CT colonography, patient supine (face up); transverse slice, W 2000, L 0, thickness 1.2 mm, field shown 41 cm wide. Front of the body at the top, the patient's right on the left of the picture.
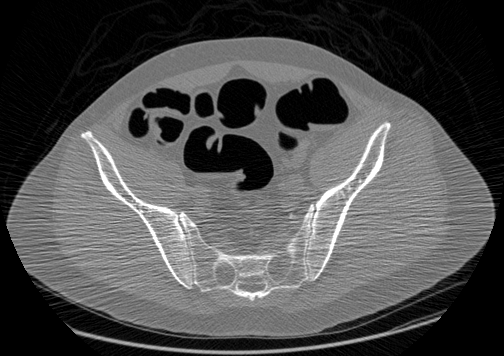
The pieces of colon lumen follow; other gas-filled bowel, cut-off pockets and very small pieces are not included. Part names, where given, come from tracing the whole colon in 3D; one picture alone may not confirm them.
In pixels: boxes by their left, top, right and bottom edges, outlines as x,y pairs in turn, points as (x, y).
The slice lies about 9 cm below the top of the iliac crests. Colon lumen: 3 pieces.
1. Colon, near the midline: outline (204,126,213,130,204,143,208,151,217,140,216,152,219,154,225,135,244,137,258,144,272,165,272,175,267,183,257,188,242,189,238,184,247,176,242,167,232,171,195,171,188,167,184,159,185,145,192,131); 2.6 cm wide; gas-filled, no fluid.
2. Colon, near the midline: (l=218, t=79, r=265, b=127); 3.0 cm wide; no fluid.
3. Colon, on the patient's left: (l=276, t=79, r=347, b=129); 3.0 cm wide; gas-filled, no fluid.